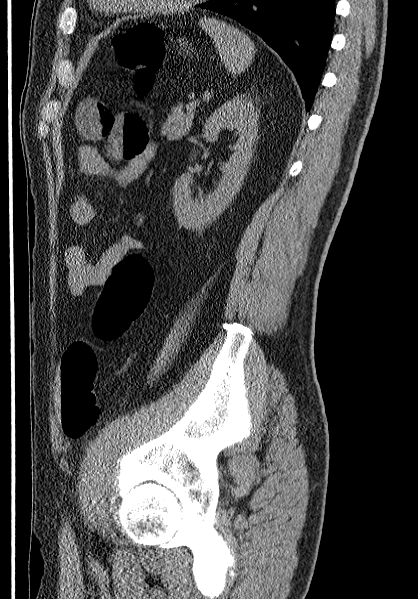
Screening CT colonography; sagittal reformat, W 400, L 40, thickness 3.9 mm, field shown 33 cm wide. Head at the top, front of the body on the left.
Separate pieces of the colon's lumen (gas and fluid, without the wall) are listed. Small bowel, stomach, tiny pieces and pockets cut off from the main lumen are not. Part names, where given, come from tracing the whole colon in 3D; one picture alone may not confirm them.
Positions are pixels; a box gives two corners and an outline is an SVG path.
Position: prone (lying on the front), as the fluid layers on the anterior side.
The plane lies 6 cm left of the midline. The open lumen of the colon shows in 3 places.
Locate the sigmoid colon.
Sigmoid colon near the descending colon, x1=53 y1=343 x2=96 y2=435, 2.8 cm wide, fluid fills about 10%, not tagged, about 80 HU, up to 8 mm deep, fluid at x1=53 y1=379 x2=62 y2=410; outline M133 257L143 260L150 268L152 284L149 296L138 315L131 318L123 330L115 336L103 337L96 332L94 325L98 302L113 270L124 260Z, 3.4 cm wide, filled with gas.
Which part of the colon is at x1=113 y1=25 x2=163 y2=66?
Left colic (splenic) flexure, 2.2 cm wide, filled with gas.